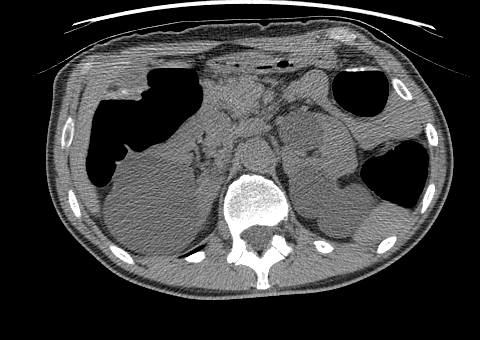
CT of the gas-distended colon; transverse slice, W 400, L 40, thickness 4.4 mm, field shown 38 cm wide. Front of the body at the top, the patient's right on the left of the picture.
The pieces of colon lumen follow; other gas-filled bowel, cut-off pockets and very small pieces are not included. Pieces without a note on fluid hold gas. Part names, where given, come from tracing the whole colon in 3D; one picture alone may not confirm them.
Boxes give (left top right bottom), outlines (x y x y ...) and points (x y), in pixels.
The fluid lies against the anterior wall of the bowel, so the patient is prone (face down).
Height: about 13 cm above the iliac crests. Colon lumen: 3 pieces.
1. Right colic (hepatic) flexure running into the ascending colon, on the patient's right: outline (180 61 193 64 189 70 197 79 190 83 200 89 198 106 160 141 136 149 122 140 120 145 125 152 113 160 109 179 103 184 95 182 87 164 94 118 101 103 117 91 130 97 131 102 141 101 143 93 152 89 150 73 160 69 153 65); 3.6 cm wide; fluid fills about 5%, untagged (80 HU), up to 7 mm deep, fluid at (153 61 193 69) and (105 91 131 101).
2. Transverse colon, on the patient's left: (333 67 386 115); 3.6 cm wide; 5% of it is fluid, near 140 HU, up to 5 mm deep, fluid at (344 67 374 72).
3. Descending colon, on the patient's left: (362 143 426 205); 3.7 cm wide.